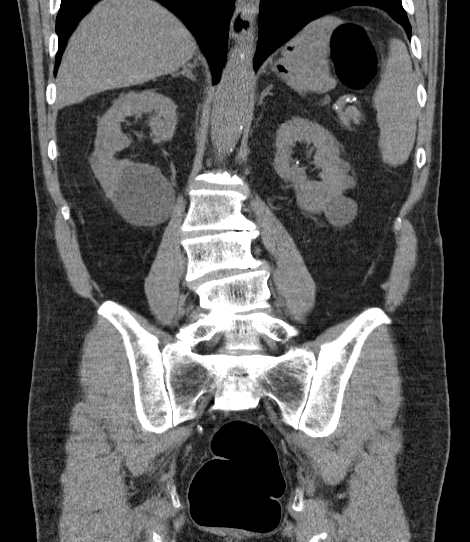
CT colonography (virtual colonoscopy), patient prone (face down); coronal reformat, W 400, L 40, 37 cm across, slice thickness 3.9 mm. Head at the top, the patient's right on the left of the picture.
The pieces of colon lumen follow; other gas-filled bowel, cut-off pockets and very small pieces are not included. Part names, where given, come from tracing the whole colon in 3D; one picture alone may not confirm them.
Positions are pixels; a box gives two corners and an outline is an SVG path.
2 separate pieces of colon lumen.
Colon, across the midline, at x1=190 y1=424 x2=284 y2=531: 5.0 cm wide, gas-filled, no fluid. Colon, on the patient's left, at x1=333 y1=26 x2=374 y2=84: 3.0 cm wide, gas-filled, no fluid.